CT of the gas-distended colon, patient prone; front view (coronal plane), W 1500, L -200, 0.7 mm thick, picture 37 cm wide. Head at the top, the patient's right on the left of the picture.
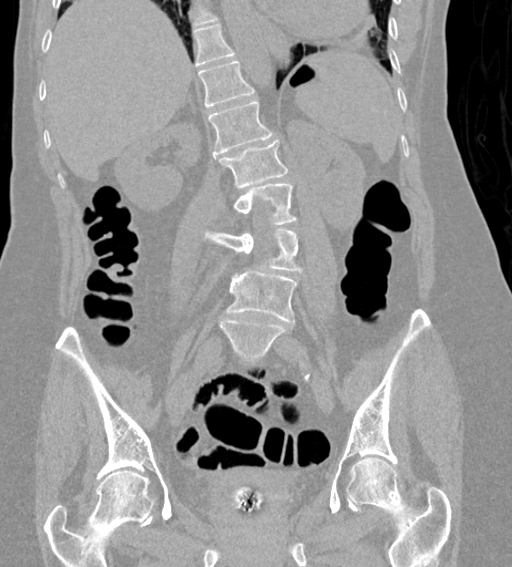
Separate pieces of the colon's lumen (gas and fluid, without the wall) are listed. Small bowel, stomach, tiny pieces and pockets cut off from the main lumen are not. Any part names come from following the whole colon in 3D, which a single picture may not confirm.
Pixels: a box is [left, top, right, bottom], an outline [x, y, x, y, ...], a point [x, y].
Colon lumen: 9 pieces.
Hepatic flexure running into the ascending colon, on the patient's right, at outline [105, 186, 113, 188, 119, 196, 115, 207, 127, 209, 129, 222, 126, 228, 137, 240, 132, 248, 137, 257, 125, 267, 130, 274, 118, 275, 118, 272, 125, 268, 118, 261, 107, 267, 99, 264, 100, 259, 114, 254, 109, 250, 98, 255, 94, 247, 100, 241, 112, 238, 111, 230, 96, 239, 88, 235, 89, 229, 100, 223, 103, 217, 98, 215, 86, 223, 85, 210, 89, 208, 93, 213, 96, 211, 93, 198, 98, 190]: 1.7 cm wide, gas only. Ascending colon near the cecum, on the patient's right, at [84, 295, 131, 319]: 1.4 cm wide, no fluid. Ascending colon, on the patient's right, at outline [96, 270, 104, 272, 105, 275, 115, 284, 127, 285, 131, 291, 127, 294, 124, 294, 123, 292, 117, 292, 116, 294, 108, 294, 103, 290, 90, 289, 87, 285, 88, 279]: 1.4 cm wide, no fluid. Cecum-ascending junction, on the patient's right, at [103, 326, 128, 343]: 1.3 cm wide, gas-filled, no fluid. Sigmoid colon, near the midline, at [206, 406, 261, 449]: 2.4 cm wide, gas only. Sigmoid colon, near the midline, at [264, 427, 283, 461]: 1.3 cm wide, gas-filled, no fluid. Sigmoid colon, on the patient's left, at [284, 435, 292, 464]: 0.6 cm wide, gas only. Sigmoid colon, on the patient's left, at [298, 431, 329, 465]: 2.2 cm wide, gas only. Descending colon near the sigmoid colon, on the patient's left, at outline [382, 181, 397, 189, 409, 225, 403, 230, 393, 230, 367, 220, 390, 238, 390, 244, 384, 248, 390, 264, 383, 295, 385, 305, 372, 312, 370, 319, 364, 319, 348, 310, 348, 297, 341, 282, 348, 273, 346, 257, 364, 214, 365, 196]: 3.1 cm wide, gas only.